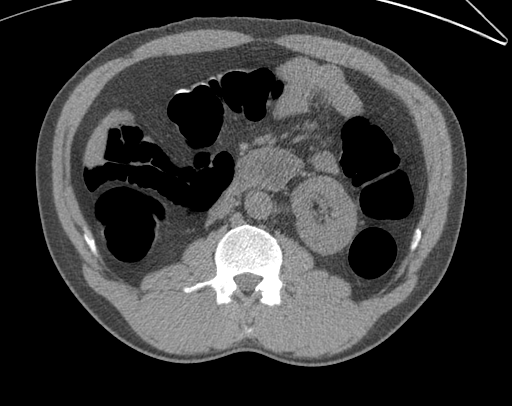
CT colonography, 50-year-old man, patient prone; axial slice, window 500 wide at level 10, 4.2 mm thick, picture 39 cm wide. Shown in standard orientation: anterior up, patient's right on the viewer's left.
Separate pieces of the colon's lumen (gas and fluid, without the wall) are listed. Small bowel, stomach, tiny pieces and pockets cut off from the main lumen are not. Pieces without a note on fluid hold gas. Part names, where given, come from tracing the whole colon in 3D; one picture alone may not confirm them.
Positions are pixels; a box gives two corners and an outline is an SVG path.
The slice lies about 9 cm above the top of the iliac crests. Colon lumen: 6 pieces.
1. Ascending colon, on the patient's right: x1=98 y1=189 x2=152 y2=260; 3.2 cm wide.
2. Transverse colon, on the patient's right: x1=169 y1=86 x2=221 y2=144; 2.9 cm wide.
3. Transverse colon, near the midline: x1=224 y1=69 x2=273 y2=119; 2.3 cm wide.
4. Transverse colon, on the patient's left: outline M357 118L364 122L359 131L364 132L371 127L378 128L389 142L391 153L398 159L394 167L385 168L357 184L354 181L359 172L355 170L347 174L342 164L345 151L343 131L350 121Z; 3.2 cm wide.
5. Descending colon, on the patient's left: x1=350 y1=229 x2=395 y2=276; 3.2 cm wide.
6. Transverse colon, on the patient's left: x1=361 y1=173 x2=411 y2=217; 2.8 cm wide.